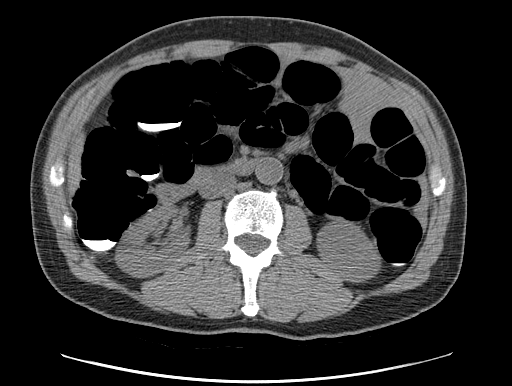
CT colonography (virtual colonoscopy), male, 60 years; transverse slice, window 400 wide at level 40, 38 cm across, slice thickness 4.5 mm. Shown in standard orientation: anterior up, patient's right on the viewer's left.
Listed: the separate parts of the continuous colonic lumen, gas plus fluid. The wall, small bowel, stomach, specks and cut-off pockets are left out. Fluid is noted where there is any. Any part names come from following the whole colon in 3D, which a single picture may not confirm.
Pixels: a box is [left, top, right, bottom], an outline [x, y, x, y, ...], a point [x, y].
Position: supine (lying on the back), as the fluid layers on the posterior side.
Height: about 7 cm above the iliac crests. Colon lumen: 3 pieces.
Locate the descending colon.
On the patient's left, [371, 209, 420, 261], 2.7 cm wide.
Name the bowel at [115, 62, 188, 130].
Transverse colon near the hepatic flexure, 3.6 cm wide, 10% of it is fluid, contrast-tagged, about 990 HU, up to 7 mm deep, fluid at [139, 121, 178, 130].
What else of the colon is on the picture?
Ascending colon, on the patient's right, outline [107, 128, 138, 133, 156, 146, 158, 153, 148, 143, 157, 164, 155, 177, 145, 179, 133, 167, 123, 171, 126, 177, 137, 178, 146, 186, 142, 193, 135, 191, 130, 196, 143, 201, 151, 195, 155, 203, 133, 215, 118, 212, 121, 230, 115, 243, 97, 250, 83, 241, 79, 210, 73, 204, 78, 192, 89, 192, 81, 183, 92, 181, 83, 175, 87, 139, 95, 130], 3.4 cm wide, fluid fills about 5%, tagged (960 HU), up to 10 mm deep, fluid at [142, 172, 157, 179] and [83, 238, 115, 250].
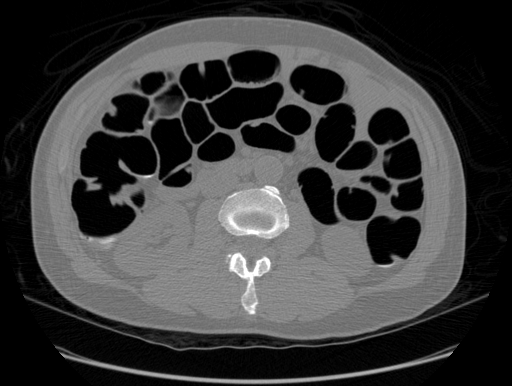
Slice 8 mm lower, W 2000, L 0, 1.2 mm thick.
4 separate pieces of colon lumen.
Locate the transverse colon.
On the patient's right, [141, 72, 164, 93], 1.3 cm wide.
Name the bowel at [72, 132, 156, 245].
Ascending colon, 2.9 cm wide, 5% of it is fluid, tagged (200 HU), up to 10 mm deep, fluid at [140, 174, 151, 178] and [81, 232, 115, 245].
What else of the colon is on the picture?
Ascending colon, on the patient's right, [132, 194, 143, 205], 0.7 cm wide.
Descending colon, on the patient's left, [367, 216, 419, 267], 2.5 cm wide, a little fluid, contrast-tagged, about 390 HU, up to 4 mm deep, fluid at [381, 263, 391, 267].
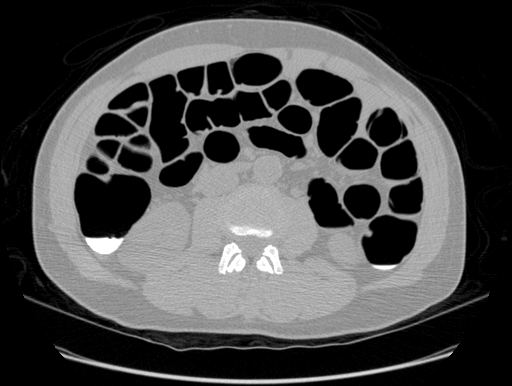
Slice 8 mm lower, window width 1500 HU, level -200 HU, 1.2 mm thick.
The open lumen of the colon shows in 4 places.
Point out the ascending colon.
On the patient's right, [75, 174, 150, 254], 4.0 cm wide, about 10% fluid, tagged (1060 HU), up to 15 mm deep, fluid at [85, 235, 122, 254]; on the patient's right, [87, 157, 107, 173], 0.9 cm wide; on the patient's right, outline [122, 148, 132, 153, 149, 157, 151, 161, 149, 167, 146, 170, 138, 171, 122, 165, 118, 161], 1.2 cm wide.
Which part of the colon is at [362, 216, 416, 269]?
Descending colon, 2.9 cm wide, about 5% fluid, contrast-tagged, about 720 HU, up to 5 mm deep, fluid at [372, 263, 395, 269].